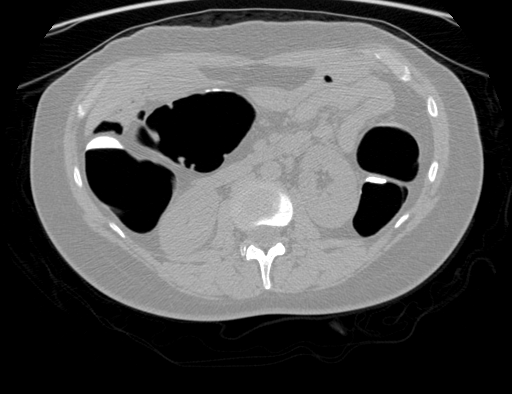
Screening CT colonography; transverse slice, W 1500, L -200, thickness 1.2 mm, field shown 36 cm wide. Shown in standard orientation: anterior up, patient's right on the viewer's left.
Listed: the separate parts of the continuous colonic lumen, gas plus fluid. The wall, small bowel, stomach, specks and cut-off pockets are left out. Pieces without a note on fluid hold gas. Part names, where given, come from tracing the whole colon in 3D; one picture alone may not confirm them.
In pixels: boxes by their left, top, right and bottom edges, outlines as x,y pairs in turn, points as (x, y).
Patient prone (lying on the front): fluid settles along the front wall.
Height: about 9 cm above the top of the iliac crests. 4 separate pieces of colon lumen.
1. Ascending colon near the cecum, on the patient's right: outline (98,137,113,138,136,161,149,161,172,173,170,198,151,229,139,232,128,227,118,215,122,211,101,200,91,188,86,172,86,147); 4.0 cm wide; about 5% fluid, tagged (1030 HU), up to 11 mm deep, fluid at (l=86, t=137, r=122, b=151).
2. Transverse colon near the right colic (hepatic) flexure, on the patient's right: outline (211,89,234,93,254,112,245,134,236,146,222,154,217,167,199,171,193,162,187,167,184,156,179,155,174,161,140,140,142,128,156,145,159,143,159,133,146,122,156,109,165,105,172,109,174,101,205,95); 4.7 cm wide.
3. Descending colon, on the patient's left: outline (371,177,381,178,387,183,396,185,403,198,403,188,405,188,406,195,390,219,374,233,365,236,354,227,353,219,359,207,363,185,366,179); 2.8 cm wide; fluid fills about 5%, tagged (1490 HU), up to 6 mm deep, fluid at (l=366, t=177, r=386, b=184).
4. Transverse colon, on the patient's left: (l=357, t=127, r=417, b=180); 3.3 cm wide.